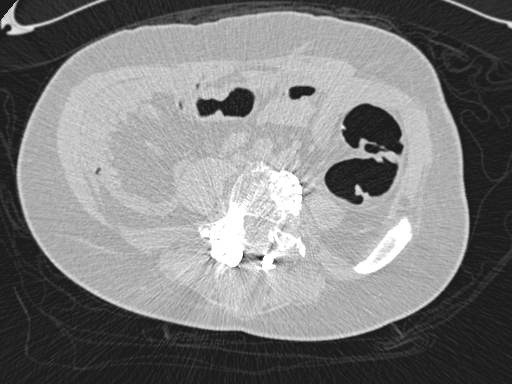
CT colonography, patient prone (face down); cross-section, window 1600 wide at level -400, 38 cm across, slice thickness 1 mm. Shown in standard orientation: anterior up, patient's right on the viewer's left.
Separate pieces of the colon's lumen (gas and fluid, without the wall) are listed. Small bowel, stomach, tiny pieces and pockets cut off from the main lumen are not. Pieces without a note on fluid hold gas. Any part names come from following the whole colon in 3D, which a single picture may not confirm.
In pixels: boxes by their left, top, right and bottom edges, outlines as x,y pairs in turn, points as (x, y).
The slice lies about 1 cm below the iliac crests. Colon lumen: 4 pieces.
1. Sigmoid colon, near the midline: outline (235,89,247,90,253,97,251,108,246,114,243,116,224,114,220,108,217,108,208,114,200,114,197,106,199,100,205,101,212,99,222,102); 1.9 cm wide.
2. Descending colon, on the patient's left: (l=325, t=158, r=396, b=203); 2.3 cm wide.
3. Descending colon near the sigmoid colon, on the patient's left: outline (363,104,379,108,392,117,400,131,397,141,402,146,400,152,397,153,383,144,364,137,359,138,356,147,346,140,343,134,347,128,344,120,354,108); 2.5 cm wide.
4. Sigmoid-descending junction, on the patient's left: (l=365, t=144, r=383, b=152); 0.6 cm wide.